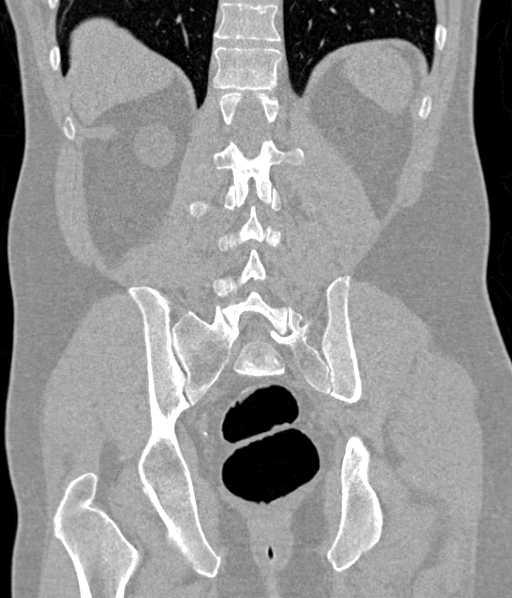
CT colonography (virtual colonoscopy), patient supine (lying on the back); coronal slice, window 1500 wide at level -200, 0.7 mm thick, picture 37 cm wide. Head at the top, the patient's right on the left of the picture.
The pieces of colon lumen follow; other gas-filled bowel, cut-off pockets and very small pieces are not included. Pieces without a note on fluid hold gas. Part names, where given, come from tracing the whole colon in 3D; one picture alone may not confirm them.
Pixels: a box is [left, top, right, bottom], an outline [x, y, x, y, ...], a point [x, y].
2 separate pieces of colon lumen.
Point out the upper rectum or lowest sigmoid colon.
Near the midline, outline [272, 385, 280, 386, 290, 393, 297, 406, 296, 417, 291, 422, 275, 423, 268, 430, 245, 438, 235, 441, 226, 439, 223, 423, 229, 410, 234, 408, 237, 402, 241, 404, 255, 391], 2.7 cm wide.
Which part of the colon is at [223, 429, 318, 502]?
Rectum, 4.3 cm wide.